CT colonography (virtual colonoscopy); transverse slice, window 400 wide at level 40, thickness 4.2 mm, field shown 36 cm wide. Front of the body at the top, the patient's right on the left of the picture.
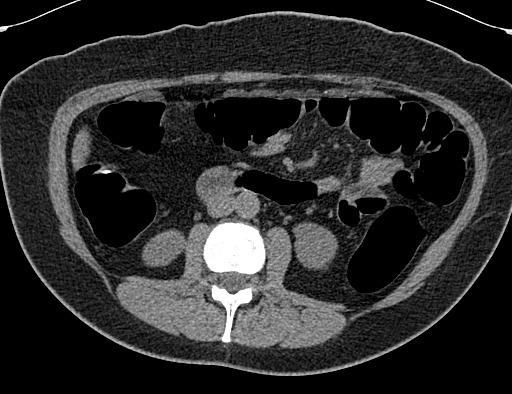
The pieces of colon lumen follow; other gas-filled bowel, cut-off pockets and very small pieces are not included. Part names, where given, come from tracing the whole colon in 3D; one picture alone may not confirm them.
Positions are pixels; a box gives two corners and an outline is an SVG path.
The fluid lies against the front wall of the bowel, so the patient is prone (lying on the front).
Height: about 8 cm above the iliac crests. Colon lumen: 9 pieces.
1. Upper cecum or lowest ascending colon, on the patient's right: outline M109 174H116L123 181L111 194L113 196L142 191L154 203L151 219L129 240L118 245H111L109 239L98 235L84 213L76 191L80 182Z; 3.2 cm wide; no fluid.
2. Transverse colon, on the patient's right: x1=99 y1=102 x2=153 y2=145; 2.7 cm wide; gas-filled, no fluid.
3. Transverse colon, near the midline: outline M262 88L274 89L281 95V103L277 107V128L263 139L258 141L250 132L245 146L234 148L225 142L223 134L218 138L204 123L200 112L202 110L206 116L209 106L212 121L217 122L215 102L223 103L232 93L259 91Z; 3.0 cm wide; fluid fills about 15%, not tagged, about -10 HU, fluid at x1=228 y1=88 x2=281 y2=106.
4. Transverse colon, on the patient's left: x1=282 y1=90 x2=300 y2=125; 1.2 cm wide; part gas, part fluid.
5. Transverse colon, on the patient's left: x1=320 y1=89 x2=347 y2=124; 1.8 cm wide; about 35% fluid, untagged (10 HU), up to 8 mm deep, fluid at x1=322 y1=89 x2=347 y2=100.
6. Descending colon, on the patient's left: outline M395 209H404L411 214L420 237L407 261L389 281L374 289H361L350 278L352 259L374 223Z; 3.4 cm wide; filled with gas.
7. Transverse colon, on the patient's left: x1=351 y1=88 x2=424 y2=152; 3.1 cm wide; 10% of it is fluid, not tagged, about 0 HU, up to 9 mm deep, fluid at x1=357 y1=88 x2=388 y2=100.
8. Transverse colon, on the patient's left: outline M458 132L462 133L467 141L464 154H452L455 159L463 163L462 178L454 197L448 202L439 203L423 195L417 183V175L423 178L426 174L427 166L421 163L424 156L439 152L444 141L451 134Z; 2.5 cm wide; gas-filled, no fluid.
9. Transverse colon, on the patient's left: outline M435 113H440L444 115L448 119L450 128L433 145H431L433 143V140L431 138L426 140L422 136L427 128L430 115Z; 1.5 cm wide; gas-filled, no fluid.